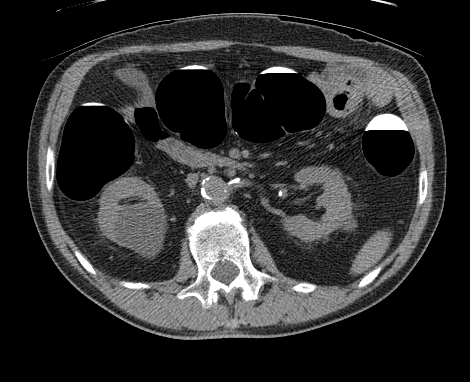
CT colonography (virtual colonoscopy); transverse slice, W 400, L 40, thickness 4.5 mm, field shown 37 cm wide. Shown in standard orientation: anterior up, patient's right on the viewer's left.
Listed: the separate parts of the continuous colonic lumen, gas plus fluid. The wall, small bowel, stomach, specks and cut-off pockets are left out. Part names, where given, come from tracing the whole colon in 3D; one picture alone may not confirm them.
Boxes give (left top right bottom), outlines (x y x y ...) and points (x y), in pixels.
Position: prone, as the fluid layers on the front side.
Height: about 10 cm above the top of the iliac crests. The open lumen of the colon shows in 4 places.
1. Loop of colon, on the patient's right: (58 107 133 198); 5.1 cm wide; gas, with bright residue at its wall.
2. Loop of colon, near the midline: (158 65 224 146); 4.9 cm wide; under 5% fluid, contrast-tagged, about 560 HU, up to 5 mm deep, fluid at (181 65 204 70).
3. Loop of colon, on the patient's left: (233 68 324 141); 3.8 cm wide; under 5% fluid, tagged bright, near 690 HU, up to 5 mm deep, fluid at (262 68 294 74).
4. Loop of colon, on the patient's left: (363 114 413 169); 3.6 cm wide; 25% of it is fluid, tagged (760 HU), up to 15 mm deep, fluid at (366 114 407 132).